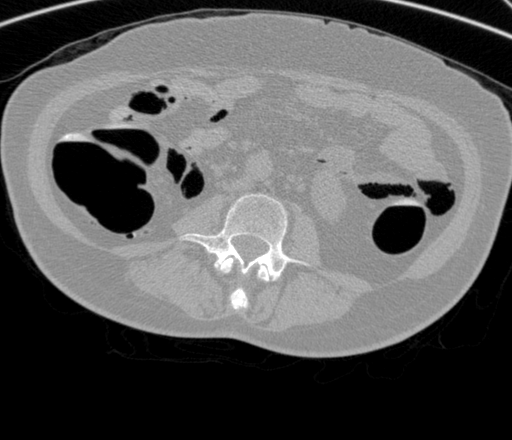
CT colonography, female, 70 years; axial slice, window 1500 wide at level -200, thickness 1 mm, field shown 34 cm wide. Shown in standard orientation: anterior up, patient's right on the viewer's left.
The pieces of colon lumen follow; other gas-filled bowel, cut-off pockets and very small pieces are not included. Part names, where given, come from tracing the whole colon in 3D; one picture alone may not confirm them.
Positions are pixels; a box gives two corners and an outline is an SVG path.
The fluid lies against the front wall of the bowel, so the patient is prone (face down).
Height: about 3 cm above the iliac crests. Colon lumen: 3 pieces.
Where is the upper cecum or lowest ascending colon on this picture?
On the patient's right, outline M111 121L128 122L129 124L143 126V131L152 137L157 145V154L153 160L146 162L129 149L104 141L94 135V131Z, 1.7 cm wide, fluid fills about 20%, near 100 HU, up to 7 mm deep, fluid at x1=99 y1=121 x2=143 y2=130.
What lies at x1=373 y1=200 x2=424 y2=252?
Descending colon, 3.0 cm wide, fluid fills about 5%, contrast-tagged, about 240 HU, up to 5 mm deep, fluid at x1=394 y1=200 x2=417 y2=206.
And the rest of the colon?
Ascending colon, on the patient's right, outline M73 132L85 136L88 143L117 161H127L144 172V182L136 187L150 196L153 206L145 223L129 232L114 231L59 186L53 168L54 150L63 136Z, 3.9 cm wide, fluid fills about 5%, tagged (260 HU), up to 8 mm deep, fluid at x1=60 y1=132 x2=87 y2=143.